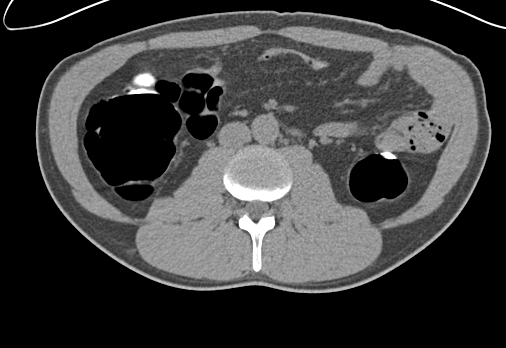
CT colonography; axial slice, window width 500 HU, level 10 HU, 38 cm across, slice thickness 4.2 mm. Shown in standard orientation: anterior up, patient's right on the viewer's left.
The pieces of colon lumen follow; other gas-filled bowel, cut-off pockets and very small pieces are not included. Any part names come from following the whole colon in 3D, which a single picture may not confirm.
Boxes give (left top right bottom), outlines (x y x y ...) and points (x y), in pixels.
Position: prone (lying on the front), as the fluid layers on the anterior side.
Height: about 6 cm above the iliac crests. 5 separate pieces of colon lumen.
Cecum-ascending junction, on the patient's right, at (86 88 179 177): 4.4 cm wide, under 5% fluid, tagged bright, near 500 HU, up to 6 mm deep, fluid at (125 88 155 95). Ascending colon, on the patient's right, at (119 187 149 197): 0.8 cm wide, filled with gas. Transverse colon, on the patient's right, at (158 83 179 100): 1.0 cm wide, no fluid. Transverse colon, on the patient's right, at (183 95 201 109): 1.0 cm wide, gas-filled, no fluid. Descending colon, on the patient's left, at (351 153 406 200): 3.0 cm wide, 5% of it is fluid, contrast-tagged, about 660 HU, up to 7 mm deep, fluid at (382 153 395 161).